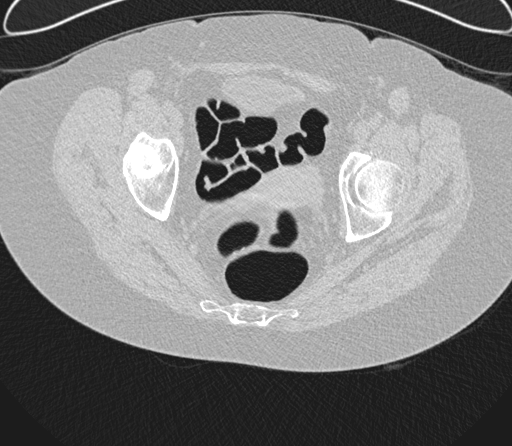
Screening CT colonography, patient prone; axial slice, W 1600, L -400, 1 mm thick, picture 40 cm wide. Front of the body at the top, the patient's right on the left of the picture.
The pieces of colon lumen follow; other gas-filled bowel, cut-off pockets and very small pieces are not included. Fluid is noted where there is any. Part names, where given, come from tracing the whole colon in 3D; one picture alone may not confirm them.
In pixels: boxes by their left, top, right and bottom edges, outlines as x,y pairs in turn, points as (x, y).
The slice lies about 13 cm below the top of the iliac crests. Colon lumen: 4 pieces.
| Part | Side | Place | Width |
| --- | --- | --- | --- |
| rectum | near the midline | outline (241,223,250,223,257,228,253,240,239,248,233,248,233,250,227,254,224,252,222,253,218,245,221,236,233,226,239,225) | 1.7 cm |
| colonic loop | near the midline | (l=225, t=251, r=307, b=301) | 3.9 cm |
| colonic loop | on the patient's left | outline (284,212,288,214,294,222,296,233,295,238,286,246,275,245,271,243,271,239,274,235,280,232,278,228,278,221,279,217) | 1.3 cm |
| colonic loop | on the patient's left | outline (311,109,315,109,324,115,327,120,322,127,324,136,322,149,316,154,309,154,298,144,296,149,302,157,300,161,282,163,279,155,284,153,288,148,285,142,287,137,296,133,299,133,304,138,307,136,307,132,301,127,301,119) | 1.7 cm |
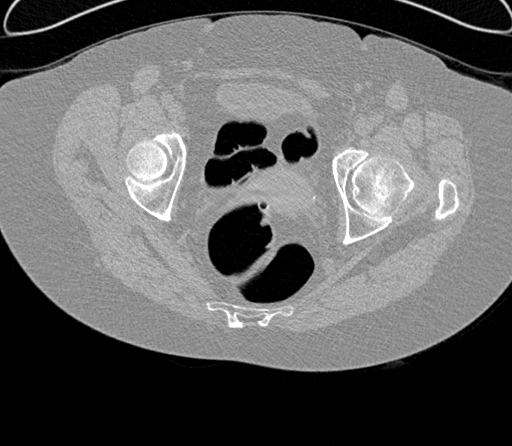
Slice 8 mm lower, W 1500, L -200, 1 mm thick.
Colon lumen: 3 pieces.
| Part | Side | Place | Width |
| --- | --- | --- | --- |
| colonic loop | near the midline | (l=208, t=205, r=271, b=274) | 4.2 cm |
| colonic loop | - | outline (291,244,304,248,312,260,312,272,305,282,283,299,268,302,247,299,242,289,264,271,282,247) | 3.0 cm |
| colonic loop | on the patient's left | (l=282, t=130, r=316, b=161) | 1.8 cm |
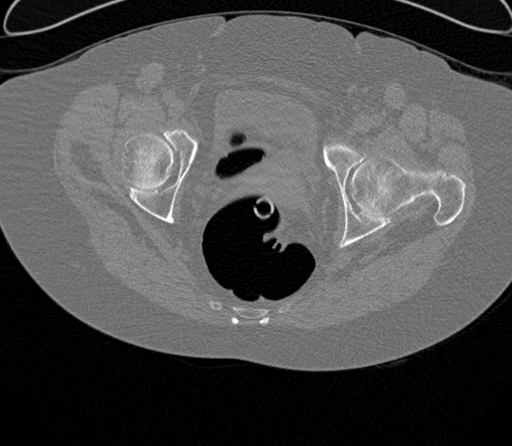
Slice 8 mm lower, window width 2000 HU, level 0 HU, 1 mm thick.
One piece of colon lumen.
| Part | Side | Place | Width | Content |
| --- | --- | --- | --- | --- |
| colonic loop | across the midline | outline (250,197,257,197,257,205,269,205,265,213,252,205,260,220,268,219,275,208,278,214,274,228,262,234,263,243,275,239,271,248,279,244,279,253,290,244,300,244,314,260,305,281,278,299,261,293,253,300,239,297,215,279,203,253,203,236,211,218,229,204) | 4.7 cm | gas-filled; some tagged residue lies along the wall |